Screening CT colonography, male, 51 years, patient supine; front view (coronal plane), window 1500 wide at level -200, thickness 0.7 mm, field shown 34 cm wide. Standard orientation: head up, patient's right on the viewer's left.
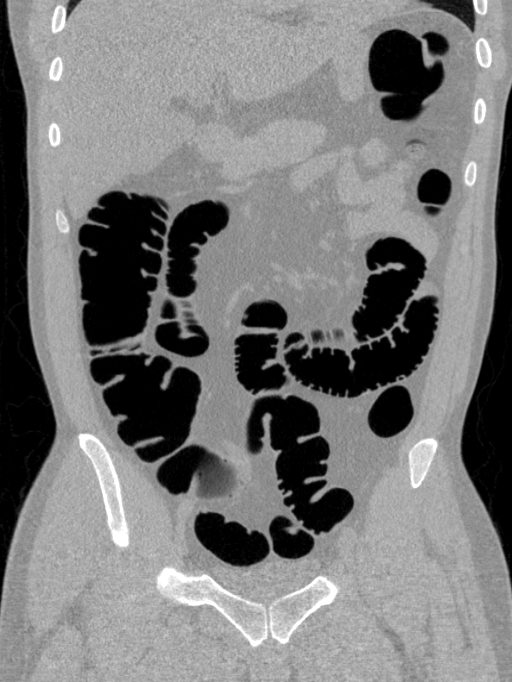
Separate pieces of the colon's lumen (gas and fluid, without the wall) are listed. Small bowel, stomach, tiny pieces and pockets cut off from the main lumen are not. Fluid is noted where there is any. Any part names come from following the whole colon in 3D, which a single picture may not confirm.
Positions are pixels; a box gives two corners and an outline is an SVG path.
9 separate pieces of colon lumen.
1. Ascending colon near the hepatic flexure, on the patient's right: x1=79 y1=192 x2=166 y2=344; 4.0 cm wide.
2. Ascending colon near the cecum, on the patient's right: outline M142 353L147 356L143 359L146 367L155 357L169 362L160 389L169 387L178 368L191 371L199 382L183 442L151 461L142 458L138 449L165 438L158 435L126 443L118 431L128 415L113 414L104 398L105 390L126 375L117 373L102 383L94 379L91 370L96 358Z; 3.3 cm wide.
3. Cecum, on the patient's right: outline M191 446H195L196 448L197 446L204 451L205 455L202 458L204 461H200L198 463L200 464L192 471L185 491L171 492L159 480V470L168 459Z; 2.1 cm wide.
4. Cecum, near the midline: x1=206 y1=476 x2=240 y2=495; 1.1 cm wide; both gas and fluid.
5. Sigmoid colon, on the patient's left: outline M278 396L282 400L295 396L310 403L316 411L317 431L297 436L298 444L316 437L327 444L328 454L318 462L325 465L324 474L306 476L302 481H325L308 502H317L332 489L346 490L351 496L349 510L328 530L309 529L292 511L294 503L285 504L293 490L285 492L284 487H279L283 478L278 477L276 464L282 450L271 444L273 415L268 411L260 418L261 444L256 450L251 449L249 423L256 402Z; 2.6 cm wide.
6. Descending colon running into the splenic flexure, on the patient's left: x1=369 y1=30 x2=442 y2=118; 3.5 cm wide.
7. Junction of the sigmoid and descending colon, on the patient's left: x1=369 y1=386 x2=412 y2=436; 2.5 cm wide.
8. Descending colon, on the patient's left: x1=418 y1=169 x2=449 y2=203; 2.0 cm wide.
9. Splenic flexure, on the patient's left: x1=423 y1=33 x2=447 y2=53; 1.1 cm wide.